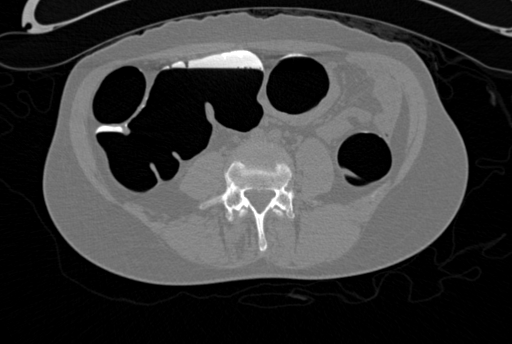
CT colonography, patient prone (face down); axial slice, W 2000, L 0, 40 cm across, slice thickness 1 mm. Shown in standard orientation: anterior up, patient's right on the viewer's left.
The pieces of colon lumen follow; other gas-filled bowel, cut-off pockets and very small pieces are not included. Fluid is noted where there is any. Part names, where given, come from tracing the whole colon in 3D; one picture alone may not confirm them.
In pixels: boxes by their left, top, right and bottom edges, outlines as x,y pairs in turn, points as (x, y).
The slice lies at the iliac crests. The open lumen of the colon shows in 4 places.
1. Transverse colon, on the patient's right: (l=93, t=66, r=145, b=123); 3.3 cm wide.
2. Ascending colon running into the cecum, on the patient's right: outline (233,50,249,51,262,63,262,79,255,96,262,109,257,124,246,131,228,127,216,119,207,100,203,107,211,131,204,148,187,159,172,150,178,167,169,179,163,179,151,161,148,166,156,182,145,190,122,184,110,168,107,153,97,139,97,129,101,125,118,125,120,133,127,136,131,132,128,124,146,106,160,72,179,61,186,63); 4.9 cm wide; about 10% fluid, tagged (830 HU), up to 17 mm deep, fluid at (l=170, t=50, r=262, b=71) and (l=97, t=125, r=121, b=133).
3. Transverse colon, on the patient's left: (l=267, t=53, r=328, b=113); 4.3 cm wide; a little fluid, tagged bright, near 460 HU, up to 5 mm deep, fluid at (l=284, t=53, r=303, b=58).
4. Sigmoid-descending junction, on the patient's left: (l=338, t=133, r=390, b=185); 3.4 cm wide.